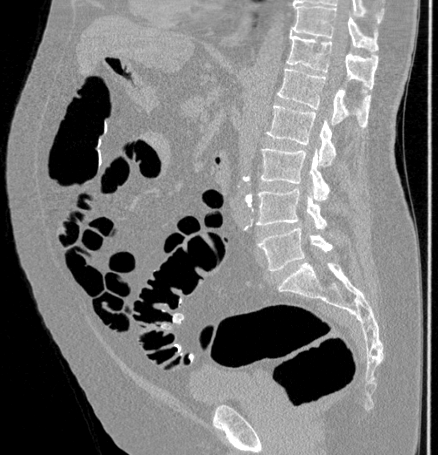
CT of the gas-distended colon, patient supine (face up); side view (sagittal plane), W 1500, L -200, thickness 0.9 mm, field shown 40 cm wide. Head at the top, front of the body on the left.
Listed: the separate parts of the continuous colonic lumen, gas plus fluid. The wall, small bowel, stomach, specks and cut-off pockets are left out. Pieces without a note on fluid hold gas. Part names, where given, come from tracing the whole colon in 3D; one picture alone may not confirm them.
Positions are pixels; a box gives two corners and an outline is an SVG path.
The plane lies in the midline. Colon lumen: 9 pieces.
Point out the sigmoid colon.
Outline M196 236L216 256L215 266L208 270L195 266L193 269L201 278L187 294L181 288L169 287L178 296L175 308H171L166 301L151 303L153 309L171 316V322H145L136 319L134 315L140 316L141 313L135 310L134 303L144 301L140 296L142 289H153L148 281L156 279L154 272L159 271L178 248L187 253L188 241Z, 2.9 cm wide, gas-filled; some tagged residue lies along the wall; outline M154 330L156 333L162 332L161 335L163 337L171 334L173 336L172 341L161 345L157 349H145L144 343L141 340L142 336L143 337L145 334Z, 1.6 cm wide; outline M170 344H180L182 346V349L175 350L172 356L158 363L155 358L152 359L147 355H151L160 350H169L176 347Z, 1.0 cm wide, fluid fills about 20%, tagged (570 HU), up to 12 mm deep, fluid at x1=170 y1=344 x2=182 y2=350; x1=184 y1=354 x2=193 y2=363, 0.7 cm wide, 50% of it is fluid, tagged bright, near 820 HU, up to 6 mm deep, fluid at x1=187 y1=354 x2=193 y2=360; x1=200 y1=327 x2=212 y2=347, 0.9 cm wide; outline M209 233L217 235L222 242L224 252L220 260L217 253V248L215 246V242Z, 0.7 cm wide.
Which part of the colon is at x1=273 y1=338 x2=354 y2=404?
Rectum, 4.4 cm wide.
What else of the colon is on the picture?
Transverse colon, outline M91 77L102 80L110 105L109 114L103 119V131L94 147L96 172L81 183L63 185L50 176V152L68 106L73 98L82 97L78 91Z, 4.4 cm wide, gas, with bright residue at its wall.
Rectosigmoid region, x1=211 y1=305 x2=329 y2=366, 4.6 cm wide.